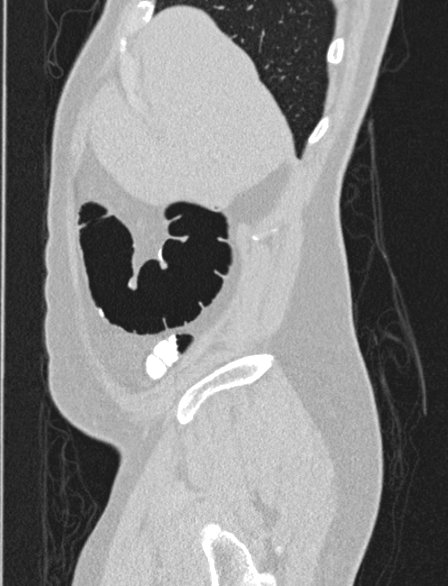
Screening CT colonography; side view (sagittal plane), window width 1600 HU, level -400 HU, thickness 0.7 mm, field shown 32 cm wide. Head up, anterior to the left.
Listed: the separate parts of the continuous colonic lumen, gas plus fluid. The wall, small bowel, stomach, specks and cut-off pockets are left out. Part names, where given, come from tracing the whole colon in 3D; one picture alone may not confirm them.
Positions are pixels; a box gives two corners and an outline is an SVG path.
Patient prone (lying on the front): fluid settles along the anterior wall.
The plane lies 14 cm right of the midline. Colon lumen: 2 pieces.
1. Colon: outline M179 202L223 216L226 237L216 239L230 249L227 271L213 269L221 278L220 288L209 303L197 302L200 310L193 319L169 327L162 317L164 329L157 332L128 331L111 322L93 298L80 241V230L87 223L79 224V212L86 203L97 204L105 210L101 219L113 216L127 229L132 241V274L126 286L135 291L140 269L148 260H156L163 271L168 267L163 257L165 242H185L189 237L169 233L170 223L182 214L168 219L165 213L170 205Z; 3.6 cm wide; gas, with bright residue at its wall.
2. Colon: x1=154 y1=335 x2=191 y2=354; 1.2 cm wide; fluid fills about 65%, contrast-tagged, about 960 HU, up to 18 mm deep, fluid at x1=154 y1=336 x2=178 y2=354.